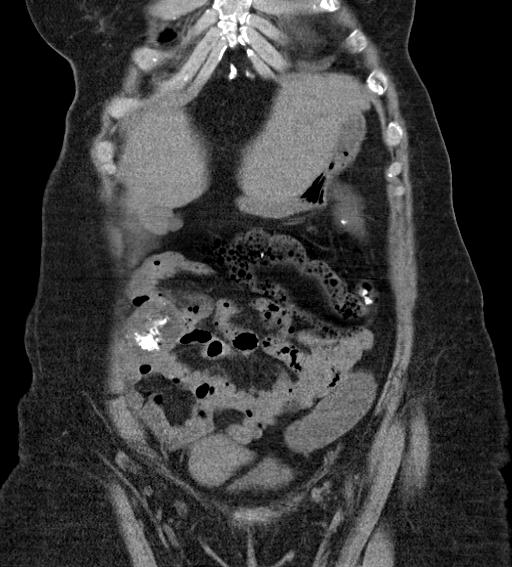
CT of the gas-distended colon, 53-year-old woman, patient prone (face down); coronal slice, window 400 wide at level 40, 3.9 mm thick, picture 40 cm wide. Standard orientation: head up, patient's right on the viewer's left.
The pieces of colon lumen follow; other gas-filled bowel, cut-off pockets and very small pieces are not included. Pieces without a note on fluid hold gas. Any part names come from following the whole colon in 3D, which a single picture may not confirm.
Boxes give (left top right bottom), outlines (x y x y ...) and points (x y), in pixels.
4 separate pieces of colon lumen.
1. Cecum, on the patient's right: (123 356 143 374); 0.8 cm wide; filled with fluid, not tagged, about 50 HU.
2. Transverse colon, on the patient's left: outline (255 232 295 238 304 265 322 266 343 285 343 306 349 296 358 299 361 289 368 290 373 299 368 305 372 311 363 329 350 336 323 336 308 318 280 306 277 292 263 293 239 284 220 254 236 249 238 237); 4.5 cm wide; both gas and fluid.
3. Sigmoid colon near the descending colon, on the patient's left: outline (357 368 371 370 374 386 372 396 361 404 364 406 356 424 343 425 335 437 312 447 285 443 282 438 283 428 290 423 311 417 311 412 327 406 332 396 337 402 346 401 338 397 337 389 348 383); 2.4 cm wide; fluid-filled, almost no gas, untagged (30 HU).
4. Transverse colon, on the patient's left: outline (340 185 350 185 356 189 356 191 350 193 352 194 351 196 355 198 353 199 356 203 360 205 358 206 360 208 357 212 363 216 361 219 362 222 367 225 358 228 365 230 365 232 357 233 350 230 347 228 348 227 345 223 341 223 335 218 335 216 343 213 340 211 342 210 338 204 346 202 345 200 337 199 338 193 331 191 331 189 337 188); 1.4 cm wide; fluid-filled, almost no gas, untagged (20 HU).